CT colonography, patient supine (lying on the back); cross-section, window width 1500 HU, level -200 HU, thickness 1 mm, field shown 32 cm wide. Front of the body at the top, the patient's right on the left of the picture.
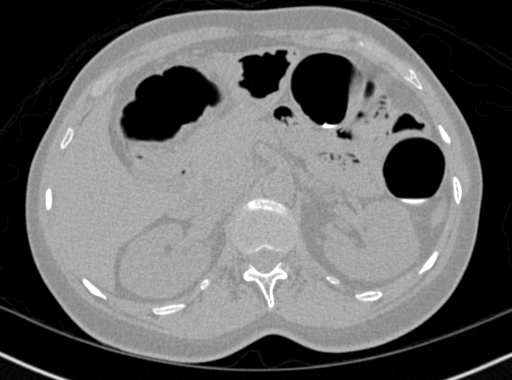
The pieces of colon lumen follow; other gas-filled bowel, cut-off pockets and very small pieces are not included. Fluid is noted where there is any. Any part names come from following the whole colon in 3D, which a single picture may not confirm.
Boxes give (left top right bottom), outlines (x y x y ...) and points (x y), in pixels.
The slice lies about 12 cm above the top of the iliac crests. Colon lumen: 3 pieces.
Hepatic flexure, on the patient's right, at (122 66 217 139): 3.5 cm wide. Transverse colon near the splenic flexure, on the patient's left, at (292 54 352 123): 3.5 cm wide. Descending colon near the splenic flexure, on the patient's left, at (383 138 443 203): 3.6 cm wide, fluid fills about 5%, tagged bright, near 560 HU, up to 4 mm deep, fluid at (400 197 427 203).
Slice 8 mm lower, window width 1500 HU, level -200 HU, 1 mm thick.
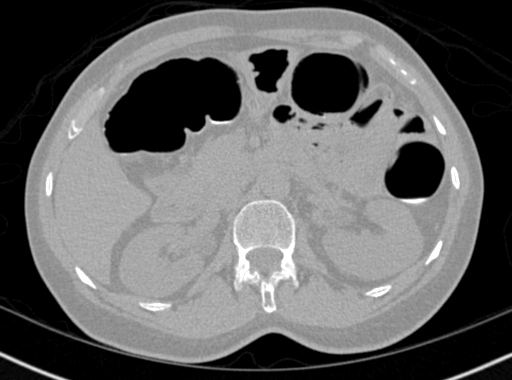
The open lumen of the colon shows in 3 places.
Transverse colon running into the hepatic flexure, on the patient's right, at (105 58 240 151): 4.2 cm wide, under 5% fluid, tagged (400 HU), up to 4 mm deep, fluid at (210 119 231 124). Transverse colon, on the patient's left, at (292 54 359 114): 3.6 cm wide. Descending colon near the splenic flexure, on the patient's left, at (385 142 443 203): 3.0 cm wide, 5% of it is fluid, tagged bright, near 510 HU, up to 5 mm deep, fluid at (399 196 427 203).
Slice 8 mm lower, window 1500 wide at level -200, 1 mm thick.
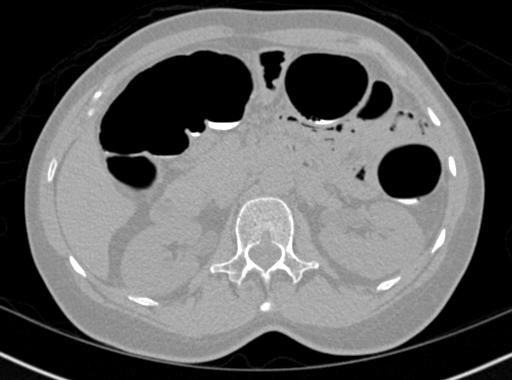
The open lumen of the colon shows in 4 places.
Transverse colon running into the hepatic flexure, on the patient's right, at (100 51 251 154): 4.5 cm wide, under 5% fluid, tagged (1170 HU), up to 6 mm deep, fluid at (208 120 238 129). Ascending colon near the hepatic flexure, on the patient's right, at (107 157 155 187): 1.9 cm wide. Transverse colon, on the patient's left, at (285 54 367 124): 4.0 cm wide, under 5% fluid, tagged bright, near 690 HU, up to 4 mm deep, fluid at (313 118 334 124). Descending colon, on the patient's left, at (378 145 440 204): 3.3 cm wide, fluid fills about 5%, tagged (550 HU), up to 5 mm deep, fluid at (395 197 418 204).